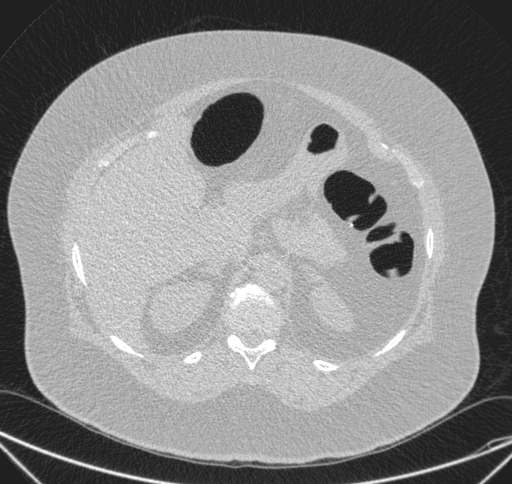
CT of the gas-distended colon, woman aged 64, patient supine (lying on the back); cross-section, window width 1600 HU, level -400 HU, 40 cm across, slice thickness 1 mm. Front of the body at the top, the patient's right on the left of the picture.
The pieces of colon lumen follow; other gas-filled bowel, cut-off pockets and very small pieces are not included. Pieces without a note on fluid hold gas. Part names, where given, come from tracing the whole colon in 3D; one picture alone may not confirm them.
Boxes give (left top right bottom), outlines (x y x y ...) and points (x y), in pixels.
Height: about 16 cm above the iliac crests. 4 separate pieces of colon lumen.
1. Loop of colon, near the midline: (192 93 262 165); 4.2 cm wide.
2. Loop of colon, on the patient's left: outline (340 171 350 172 369 182 374 189 367 197 370 205 379 196 385 203 384 212 370 226 362 229 355 227 353 223 360 214 351 214 343 219 326 197 326 181); 2.9 cm wide.
3. Loop of colon, on the patient's left: (367 225 392 240); 0.9 cm wide.
4. Loop of colon, on the patient's left: outline (403 233 408 234 412 241 410 267 403 274 400 274 398 268 395 266 385 269 384 275 378 272 371 262 370 255 375 249 382 245 390 245 396 242 400 243); 1.9 cm wide.
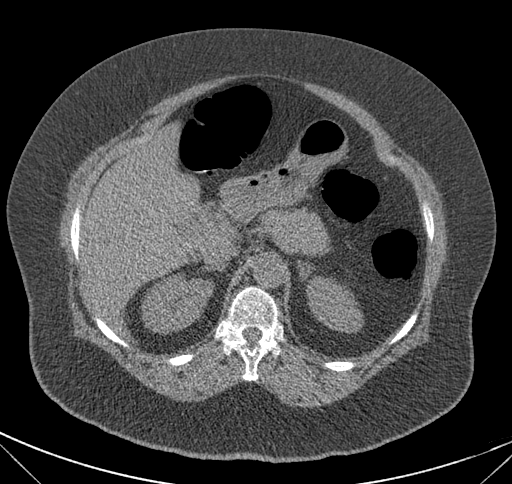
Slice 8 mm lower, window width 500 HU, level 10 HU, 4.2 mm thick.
Colon lumen: 3 pieces.
1. Loop of colon, near the midline: (182 87 269 169); 4.5 cm wide.
2. Loop of colon, on the patient's left: (323 174 377 219); 2.9 cm wide.
3. Loop of colon, on the patient's left: outline (397 231 401 232 401 236 413 249 413 253 398 265 396 274 389 276 383 274 378 269 373 256 373 247 379 238 381 239); 2.5 cm wide.
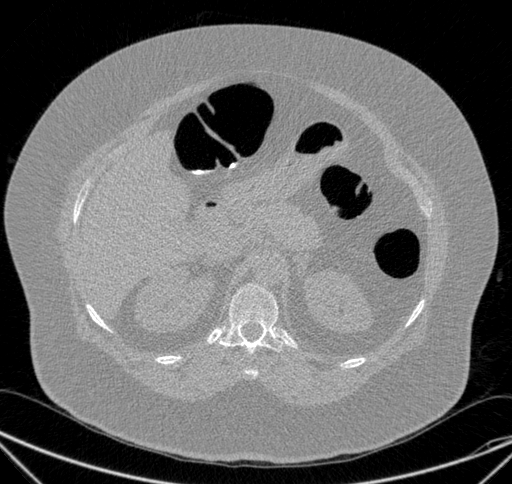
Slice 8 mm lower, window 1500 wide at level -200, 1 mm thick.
The open lumen of the colon shows in 4 places.
1. Loop of colon, on the patient's right: outline (191 113 197 118 204 132 229 151 235 160 225 166 216 156 215 165 203 174 193 174 189 167 186 168 183 165 175 147 175 137 180 123); 2.9 cm wide; 5% of it is fluid, tagged bright, near 390 HU, up to 5 mm deep, fluid at (190 168 209 174).
2. Loop of colon, near the midline: outline (238 84 260 89 272 103 272 113 262 140 256 150 246 156 212 129 198 111 203 104 214 115 216 111 209 97); 4.2 cm wide.
3. Loop of colon, on the patient's left: outline (333 166 344 168 360 178 353 192 356 197 361 193 364 184 367 195 369 196 370 193 371 195 366 207 355 216 349 218 346 218 345 215 340 216 343 209 329 202 323 193 321 187 322 176 328 168); 2.6 cm wide.
4. Loop of colon, on the patient's left: (374 229 418 277); 3.2 cm wide.